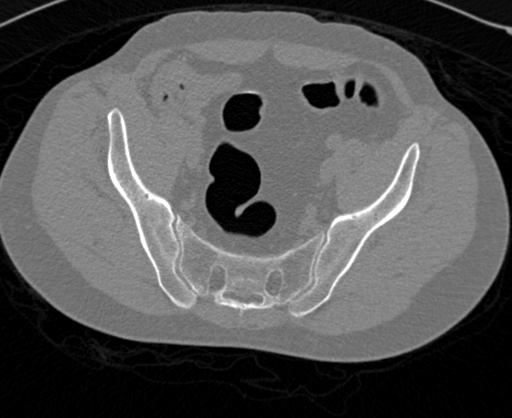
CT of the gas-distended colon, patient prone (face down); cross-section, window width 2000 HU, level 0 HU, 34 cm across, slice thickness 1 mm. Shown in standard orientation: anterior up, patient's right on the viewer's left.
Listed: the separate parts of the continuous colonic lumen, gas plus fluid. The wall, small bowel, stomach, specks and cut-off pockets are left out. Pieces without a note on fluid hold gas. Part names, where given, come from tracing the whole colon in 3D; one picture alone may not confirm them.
In pixels: boxes by their left, top, right and bottom edges, outlines as x,y pairs in turn, points as (x, y).
Height: about 8 cm below the top of the iliac crests. The open lumen of the colon shows in 5 places.
| Part | Side | Place | Width |
| --- | --- | --- | --- |
| rectum near the sigmoid colon | near the midline | outline (223,144,247,154,258,168,256,192,238,204,233,214,237,218,258,202,271,206,274,221,260,234,224,229,207,207,207,190,215,181,210,171,211,159) | 3.0 cm |
| sigmoid colon | near the midline | (l=223, t=91, r=261, b=130) | 2.2 cm |
| sigmoid colon | on the patient's left | (l=303, t=83, r=338, b=107) | 1.5 cm |
| sigmoid colon | on the patient's left | (l=345, t=81, r=353, b=97) | 0.5 cm |
| sigmoid colon | on the patient's left | (l=360, t=85, r=375, b=104) | 0.9 cm |